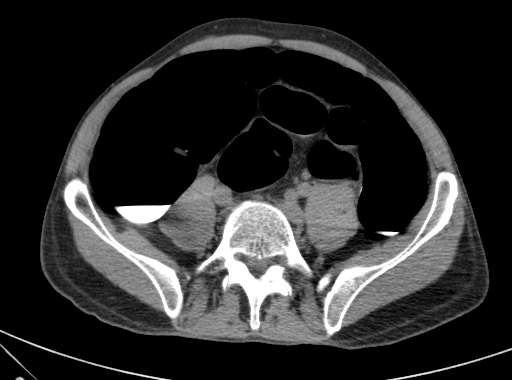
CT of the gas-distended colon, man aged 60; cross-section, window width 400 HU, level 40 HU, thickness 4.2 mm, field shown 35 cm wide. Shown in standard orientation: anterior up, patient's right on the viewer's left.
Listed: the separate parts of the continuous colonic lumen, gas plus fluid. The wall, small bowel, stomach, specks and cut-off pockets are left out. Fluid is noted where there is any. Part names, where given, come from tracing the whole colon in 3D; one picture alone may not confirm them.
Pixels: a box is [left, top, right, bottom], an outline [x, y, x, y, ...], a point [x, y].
The fluid lies against the back wall of the bowel, so the patient is supine (face up).
Height: about 4 cm below the iliac crests. 4 separate pieces of colon lumen.
| Part | Side | Place | Width | Content |
| --- | --- | --- | --- | --- |
| cecum near the ascending colon | on the patient's right | outline [217, 51, 238, 54, 242, 83, 254, 96, 253, 110, 208, 158, 194, 154, 191, 145, 175, 143, 170, 152, 195, 167, 191, 179, 162, 214, 145, 222, 129, 220, 100, 194, 91, 173, 95, 161, 107, 174, 112, 170, 96, 153, 100, 139, 117, 142, 121, 138, 119, 134, 103, 132, 109, 116, 127, 94, 172, 62, 201, 54, 201, 64, 209, 67, 209, 53] | 5.6 cm | fluid fills about 5%, tagged (810 HU), up to 14 mm deep, fluid at [114, 202, 170, 222] |
| sigmoid colon | near the midline | outline [258, 120, 265, 122, 288, 140, 288, 152, 271, 140, 266, 141, 274, 162, 278, 165, 285, 164, 285, 168, 279, 176, 267, 183, 237, 187, 223, 179, 219, 166, 225, 153, 239, 138, 254, 132, 254, 125] | 3.3 cm | gas |
| sigmoid colon | near the midline | [262, 87, 321, 132] | 2.5 cm | gas |
| sigmoid-descending junction | on the patient's left | [359, 118, 425, 229] | 4.1 cm | gas |